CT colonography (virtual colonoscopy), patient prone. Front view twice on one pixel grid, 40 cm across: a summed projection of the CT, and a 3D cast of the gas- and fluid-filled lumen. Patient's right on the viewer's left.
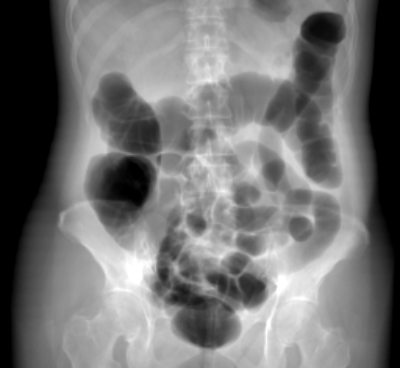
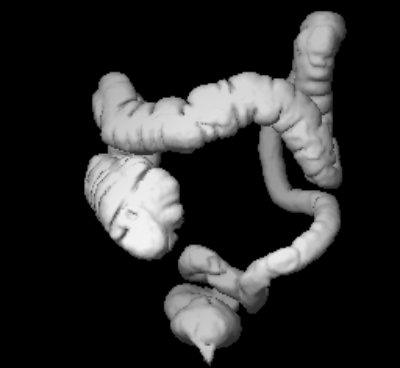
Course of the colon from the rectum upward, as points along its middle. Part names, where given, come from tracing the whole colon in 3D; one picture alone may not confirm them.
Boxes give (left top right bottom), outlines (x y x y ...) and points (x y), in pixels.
Rectum: (209 361) -> (216 336) -> (196 320) -> (192 311).
Upper rectum or lowest sigmoid colon: (192 311) -> (219 296) -> (209 273).
Sigmoid colon: (209 273) -> (200 256) -> (224 282) -> (254 301) -> (250 285) -> (268 267) -> (301 253) -> (324 231) -> (326 225).
Junction of the sigmoid and descending colon: (326 225) -> (327 207) -> (301 200) -> (284 195).
Descending colon: (284 195) -> (272 159) -> (277 121) -> (299 87) -> (311 50) -> (318 42).
Splenic flexure: (318 42) -> (324 26) -> (319 46) -> (315 63).
Transverse colon: (315 63) -> (315 97) -> (317 134) -> (327 166) -> (321 170) -> (305 135) -> (284 105) -> (248 100) -> (212 116) -> (179 133) -> (145 135) -> (121 124).
Right colic (hepatic) flexure: (121 124) -> (112 97) -> (126 106).
Ascending colon: (126 106) -> (135 143) -> (131 179) -> (110 186) -> (109 191).
Upper cecum or lowest ascending colon: (109 191) -> (123 197).
Cecum: (123 197) -> (143 220).
Centerline length 156 cm. Lumen volume: 1,880 mL gas, 20 mL fluid. The lumen is widest in the upper cecum or lowest ascending colon (4.5 cm). The splenic flexure is 17 cm and the hepatic flexure 10 cm above the iliac crests.